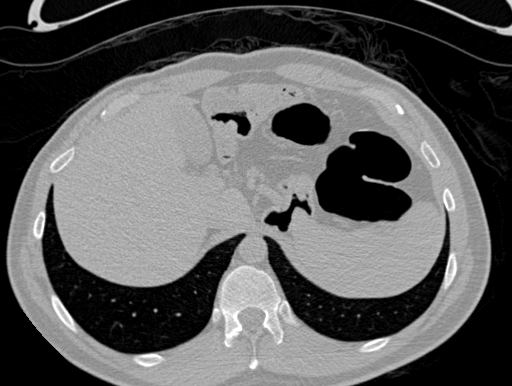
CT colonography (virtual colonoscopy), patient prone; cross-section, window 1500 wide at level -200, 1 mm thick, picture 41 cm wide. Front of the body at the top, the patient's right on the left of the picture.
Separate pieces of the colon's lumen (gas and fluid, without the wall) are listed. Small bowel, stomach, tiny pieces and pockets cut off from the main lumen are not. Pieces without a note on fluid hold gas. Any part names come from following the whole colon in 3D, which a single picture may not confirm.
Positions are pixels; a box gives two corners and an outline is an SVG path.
Level: about 16 cm above the iliac crests. 2 separate pieces of colon lumen.
1. Transverse colon, on the patient's left: x1=272 y1=104 x2=329 y2=144; 3.1 cm wide.
2. Descending colon running into the left colic (splenic) flexure, on the patient's left: x1=316 y1=132 x2=410 y2=221; 3.8 cm wide.